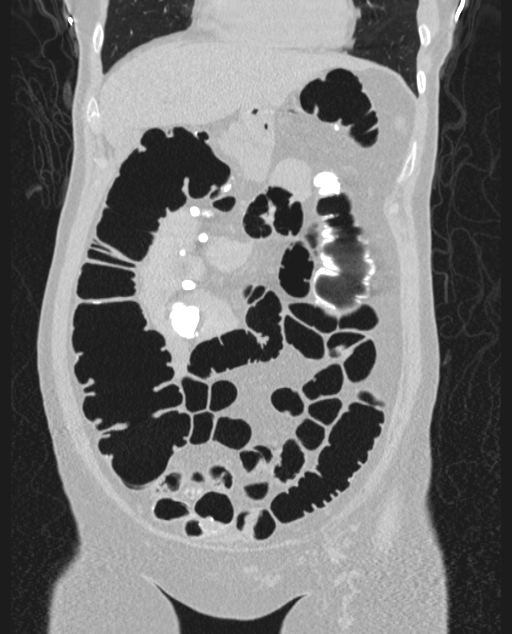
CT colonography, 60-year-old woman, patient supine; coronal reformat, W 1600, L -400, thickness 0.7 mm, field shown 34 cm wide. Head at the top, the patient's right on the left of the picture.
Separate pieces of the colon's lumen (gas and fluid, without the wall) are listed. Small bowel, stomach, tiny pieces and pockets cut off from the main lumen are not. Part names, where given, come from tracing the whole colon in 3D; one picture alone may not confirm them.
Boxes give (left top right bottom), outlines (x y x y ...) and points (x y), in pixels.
The open lumen of the colon shows in 9 places.
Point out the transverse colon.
On the patient's right, (170 302 198 337), 1.8 cm wide, filled with fluid, tagged bright, near 1320 HU; near the midline, (214 198 234 210), 0.8 cm wide, gas-filled, no fluid; on the patient's left, outline (321 172 333 173 340 183 348 202 351 226 358 229 354 239 363 242 364 258 370 259 373 267 361 280 365 282 363 288 367 296 351 302 318 302 316 278 319 269 325 267 323 233 331 226 328 217 317 208 321 199 329 197 320 194 320 188 314 183), 2.9 cm wide, about 10% fluid, tagged bright, near 2340 HU, fluid at (314 175 341 197).
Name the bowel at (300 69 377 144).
Splenic flexure, 2.8 cm wide, filled with gas.
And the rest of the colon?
Cecum near the ascending colon, on the patient's right, outline (116 302 135 302 145 320 142 330 159 333 164 341 159 349 170 355 165 365 172 376 151 389 156 393 173 384 181 401 150 415 175 411 189 417 185 443 173 444 162 472 142 484 127 483 113 467 113 453 99 448 108 432 130 424 117 421 99 429 103 419 91 420 83 409 87 396 96 395 85 391 95 381 90 376 81 382 75 372 84 353 73 344 78 305), 4.8 cm wide, filled with gas.
Ascending colon, on the patient's right, (77 263 134 298), 2.2 cm wide, no fluid.
Ascending colon, on the patient's right, (88 250 133 266), 0.5 cm wide, gas only.
Right colic (hepatic) flexure running into the ascending colon, on the patient's right, outline (175 127 197 139 198 133 206 133 203 142 228 167 229 174 219 186 212 183 205 194 195 198 189 193 190 178 185 176 180 188 184 203 173 210 165 207 164 216 156 219 156 229 148 232 152 238 145 254 135 260 100 239 97 227 104 210 110 208 106 201 121 175 121 166 134 150 146 151 141 142 145 133 157 128 171 138), 3.9 cm wide, gas only.
Sigmoid colon near the descending colon, on the patient's left, outline (354 402 382 413 382 422 377 424 379 433 366 451 366 460 356 461 359 467 346 479 348 485 342 490 336 488 336 495 330 492 329 501 322 499 323 506 312 502 312 511 303 509 300 517 280 520 271 508 272 502 280 493 288 495 289 489 297 487 305 473 322 477 317 468 320 453 331 445 329 436 334 425), 2.7 cm wide, gas-filled, no fluid.